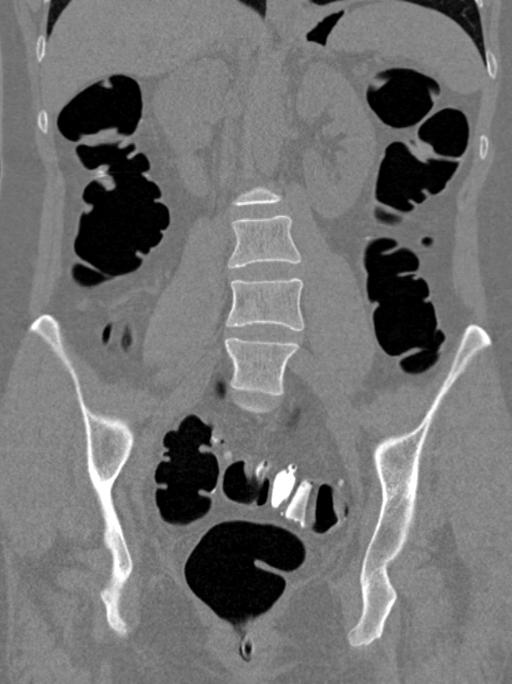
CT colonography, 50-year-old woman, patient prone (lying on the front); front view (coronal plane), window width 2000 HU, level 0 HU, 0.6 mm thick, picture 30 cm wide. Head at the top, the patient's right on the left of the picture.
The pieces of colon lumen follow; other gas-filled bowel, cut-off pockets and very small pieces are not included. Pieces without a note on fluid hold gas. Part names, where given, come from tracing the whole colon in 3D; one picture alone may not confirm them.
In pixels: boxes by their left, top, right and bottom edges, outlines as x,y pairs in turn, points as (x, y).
Colon lumen: 13 pieces.
1. Right colic (hepatic) flexure, on the patient's right: (l=58, t=75, r=141, b=140); 2.5 cm wide.
2. Upper cecum or lowest ascending colon, on the patient's right: (l=74, t=265, r=104, b=284); 0.9 cm wide.
3. Ascending colon near the right colic (hepatic) flexure, on the patient's right: (l=75, t=145, r=168, b=275); 3.8 cm wide; a trace of fluid.
4. Sigmoid colon, on the patient's right: (l=155, t=416, r=218, b=522); 2.4 cm wide.
5. Rectum, near the midline: (l=185, t=522, r=303, b=623); 3.9 cm wide.
6. Sigmoid colon, near the midline: outline (239,461,242,461,243,463,242,470,248,485,252,486,254,483,255,485,253,486,257,491,265,481,268,481,264,503,258,504,259,497,256,495,247,501,241,501,231,499,225,492,225,472,232,464,238,463); 1.4 cm wide.
7. Sigmoid colon, near the midline: (l=275, t=471, r=294, b=507); 0.9 cm wide; fluid-filled, almost no gas, contrast-tagged, about 1250 HU.
8. Sigmoid colon, on the patient's left: (l=287, t=482, r=309, b=519); 0.7 cm wide; fluid-filled, almost no gas, tagged (880 HU).
9. Sigmoid colon, on the patient's left: (l=314, t=485, r=336, b=531); 1.1 cm wide.
10. Descending colon near the sigmoid colon, on the patient's left: outline (380,239,395,243,382,250,381,255,405,250,417,259,415,269,395,275,412,274,412,280,424,281,427,295,422,301,431,304,434,332,439,330,443,336,434,361,416,372,404,369,401,362,425,347,413,346,399,354,389,354,377,338,374,314,380,303,369,298,366,253); 3.2 cm wide.
11. Descending colon near the left colic (splenic) flexure, on the patient's left: (l=368, t=70, r=437, b=126); 2.9 cm wide.
12. Descending colon, on the patient's left: outline (394,142,402,143,410,155,422,164,428,164,429,160,456,162,454,170,438,192,432,193,427,187,422,187,420,192,423,200,418,202,408,198,407,202,412,207,405,211,377,197,381,164,387,147); 2.6 cm wide.
13. Descending colon, on the patient's left: (l=419, t=109, r=467, b=156); 2.4 cm wide.